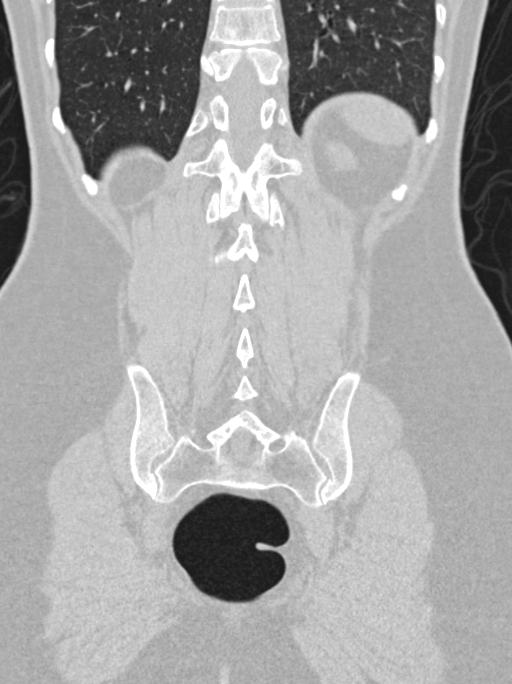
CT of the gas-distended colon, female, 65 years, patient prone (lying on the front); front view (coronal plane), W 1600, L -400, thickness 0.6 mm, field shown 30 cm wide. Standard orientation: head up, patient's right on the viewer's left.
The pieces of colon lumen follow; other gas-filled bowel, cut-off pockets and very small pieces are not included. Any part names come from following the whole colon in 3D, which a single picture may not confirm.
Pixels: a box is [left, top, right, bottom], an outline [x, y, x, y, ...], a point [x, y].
Colon lumen: one piece.
1. Rectum near the sigmoid colon, near the midline: [174, 494, 288, 600]; 4.6 cm wide; filled with gas.